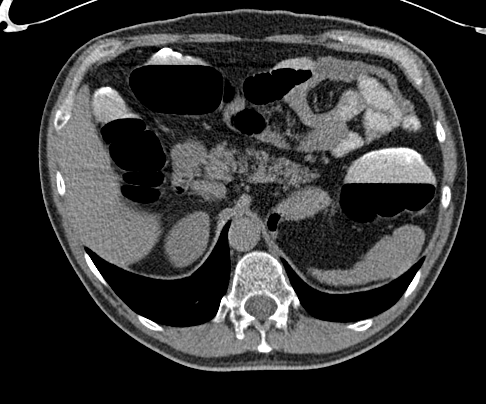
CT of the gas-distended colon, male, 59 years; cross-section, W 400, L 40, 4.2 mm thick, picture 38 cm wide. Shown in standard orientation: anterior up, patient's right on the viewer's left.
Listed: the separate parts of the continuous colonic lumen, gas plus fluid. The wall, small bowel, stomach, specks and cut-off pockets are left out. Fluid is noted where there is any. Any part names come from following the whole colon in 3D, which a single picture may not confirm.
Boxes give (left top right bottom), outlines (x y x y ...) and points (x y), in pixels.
Patient prone (face down): fluid settles along the anterior wall.
The slice lies about 15 cm above the top of the iliac crests. 6 separate pieces of colon lumen.
Colon, on the patient's right, at outline (103 88 115 91 124 100 127 107 137 115 143 124 143 128 110 141 107 140 102 130 112 122 105 120 96 106 96 94): 2.1 cm wide, fluid fills about 60%, near 140 HU, up to 27 mm deep, fluid at (96 88 139 122). Colon, on the patient's right, at (111 132 164 169): 2.6 cm wide. Colon, on the patient's right, at (123 186 156 200): 1.1 cm wide. Colon, on the patient's right, at (125 173 161 185): 1.1 cm wide. Colon, on the patient's right, at (131 48 221 112): 4.8 cm wide, about 20% fluid, near 150 HU, up to 16 mm deep, fluid at (143 48 208 67). Colon, on the patient's left, at (343 148 435 218): 4.8 cm wide, about 55% fluid, near 150 HU, up to 31 mm deep, fluid at (344 148 435 187).
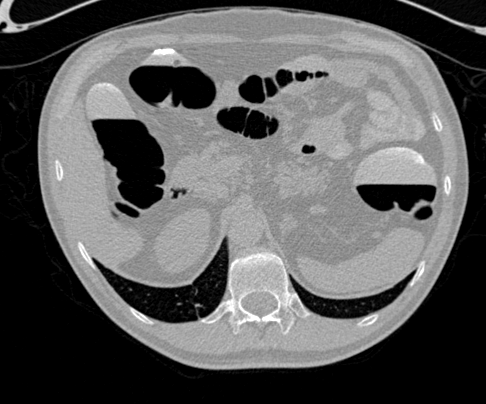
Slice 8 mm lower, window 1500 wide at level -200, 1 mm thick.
Colon lumen: 5 pieces.
Colon, on the patient's right, at outline (104 83 122 92 137 120 161 150 162 164 158 168 164 178 154 186 162 194 147 207 139 207 121 194 118 186 123 181 117 175 117 167 104 157 90 118 91 89): 3.7 cm wide, 25% of it is fluid, about 130 HU, up to 31 mm deep, fluid at (90 83 137 122). Colon, on the patient's right, at (116 203 138 216): 0.6 cm wide. Colon, on the patient's right, at (129 48 214 108): 3.4 cm wide, fluid fills about 20%, near 160 HU, up to 16 mm deep, fluid at (140 48 193 67). Colon, on the patient's left, at (355 148 437 210): 4.2 cm wide, fluid fills about 60%, about 150 HU, up to 31 mm deep, fluid at (355 148 437 187). Colon, on the patient's left, at (415 207 431 218): 0.8 cm wide.
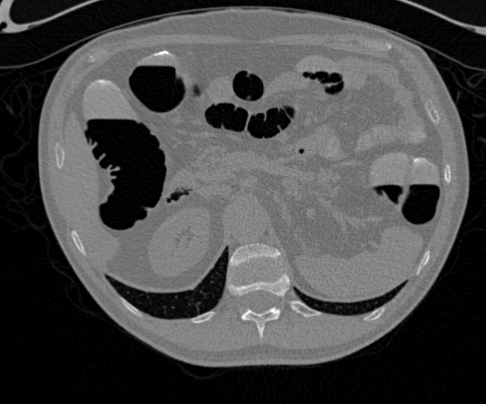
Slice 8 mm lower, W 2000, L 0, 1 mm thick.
3 separate pieces of colon lumen.
Colon, on the patient's right, at outline (100 80 126 95 136 117 134 121 155 137 164 158 165 173 155 204 143 206 145 216 121 229 107 225 100 214 100 206 115 189 112 180 117 176 111 173 121 167 111 168 111 163 102 167 100 162 106 153 96 158 93 150 98 142 92 142 90 137 88 140 85 133 90 86): 3.7 cm wide, 20% of it is fluid, about 140 HU, up to 33 mm deep, fluid at (86 80 136 121). Colon, on the patient's right, at (129 51 184 111): 3.4 cm wide, fluid fills about 20%, near 150 HU, up to 13 mm deep, fluid at (137 51 176 67). Colon, on the patient's left, at outline (416 158 423 158 432 163 439 176 438 197 433 215 420 223 408 220 402 211 411 192 409 182 412 178 408 171 396 174 402 183 396 202 383 189 378 192 376 188 381 185 375 184 380 177 376 169 401 167): 2.3 cm wide, 45% of it is fluid, near 130 HU, up to 23 mm deep, fluid at (375 158 439 186).